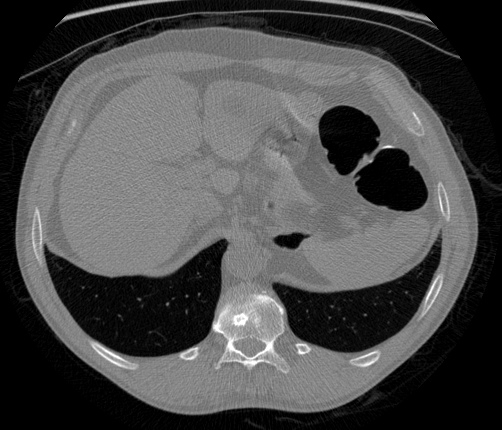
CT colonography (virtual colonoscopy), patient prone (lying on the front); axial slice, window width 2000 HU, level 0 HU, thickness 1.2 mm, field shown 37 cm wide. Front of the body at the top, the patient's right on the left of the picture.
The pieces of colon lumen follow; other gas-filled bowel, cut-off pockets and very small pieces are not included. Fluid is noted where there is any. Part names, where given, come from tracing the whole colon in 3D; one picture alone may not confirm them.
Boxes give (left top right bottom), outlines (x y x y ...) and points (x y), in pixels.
Level: about 16 cm above the top of the iliac crests. 2 separate pieces of colon lumen.
| Part | Side | Place | Width | Content |
| --- | --- | --- | --- | --- |
| splenic flexure | on the patient's left | (319 106 379 174) | 3.8 cm | gas |
| descending colon running into the splenic flexure | on the patient's left | (356 149 426 210) | 3.6 cm | gas-filled; some tagged residue lies along the wall |
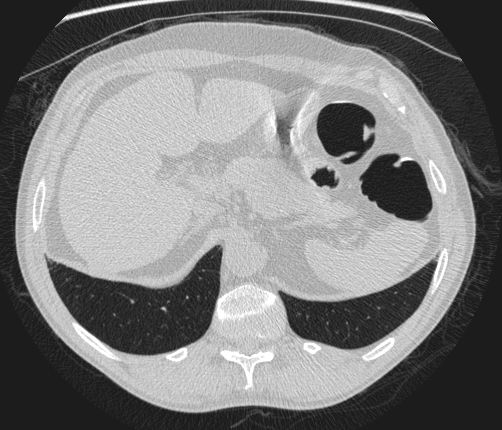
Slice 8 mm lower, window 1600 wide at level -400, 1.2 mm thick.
The open lumen of the colon shows in 2 places.
| Part | Side | Place | Width | Content |
| --- | --- | --- | --- | --- |
| transverse colon near the splenic flexure | on the patient's left | (317 103 374 163) | 3.4 cm | gas |
| descending colon running into the splenic flexure | on the patient's left | (361 154 431 219) | 3.5 cm | gas-filled; some tagged residue lies along the wall |
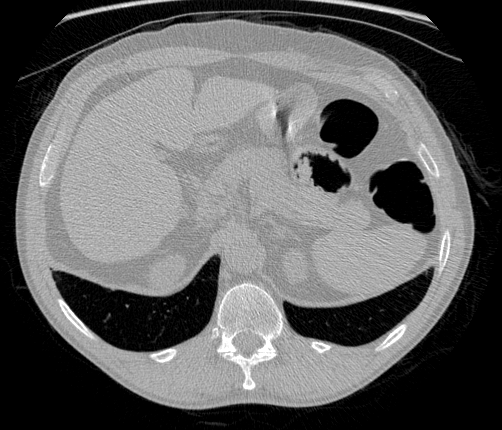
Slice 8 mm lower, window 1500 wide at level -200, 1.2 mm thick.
Colon lumen: 2 pieces.
| Part | Side | Place | Width |
| --- | --- | --- | --- |
| transverse colon near the splenic flexure | on the patient's left | (320 99 377 157) | 3.5 cm |
| descending colon near the splenic flexure | on the patient's left | (370 162 434 232) | 3.4 cm |